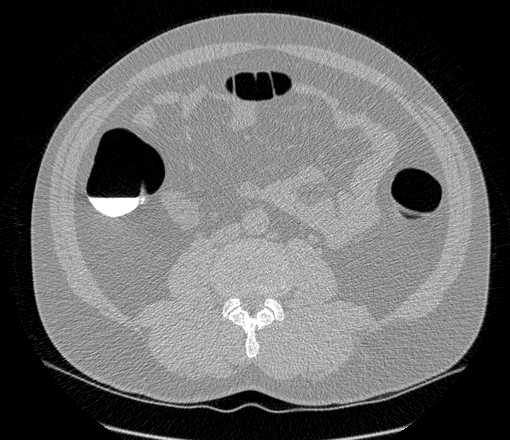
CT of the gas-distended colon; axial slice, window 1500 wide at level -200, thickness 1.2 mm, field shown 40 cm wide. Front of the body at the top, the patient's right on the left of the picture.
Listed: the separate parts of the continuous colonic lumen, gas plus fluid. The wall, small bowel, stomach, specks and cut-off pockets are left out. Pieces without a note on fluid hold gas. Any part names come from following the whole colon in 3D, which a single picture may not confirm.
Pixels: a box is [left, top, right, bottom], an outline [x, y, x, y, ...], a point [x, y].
Patient supine: fluid settles along the back wall.
Height: about 4 cm above the iliac crests. The open lumen of the colon shows in 4 places.
1. Ascending colon, on the patient's right: [87, 129, 164, 216]; 4.2 cm wide; 15% of it is fluid, tagged bright, near 1750 HU, up to 17 mm deep, fluid at [90, 195, 139, 216].
2. Transverse colon, near the midline: [235, 73, 272, 99]; 1.7 cm wide.
3. Transverse colon, near the midline: [272, 72, 290, 94]; 1.2 cm wide.
4. Descending colon, on the patient's left: [392, 169, 440, 211]; 3.0 cm wide.